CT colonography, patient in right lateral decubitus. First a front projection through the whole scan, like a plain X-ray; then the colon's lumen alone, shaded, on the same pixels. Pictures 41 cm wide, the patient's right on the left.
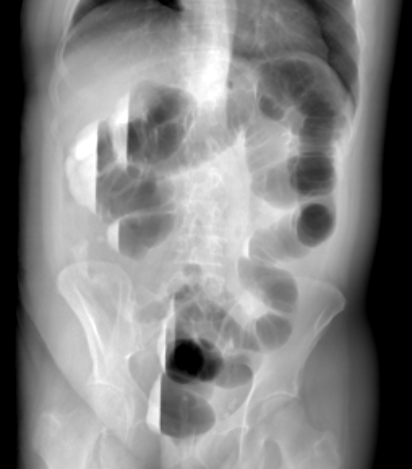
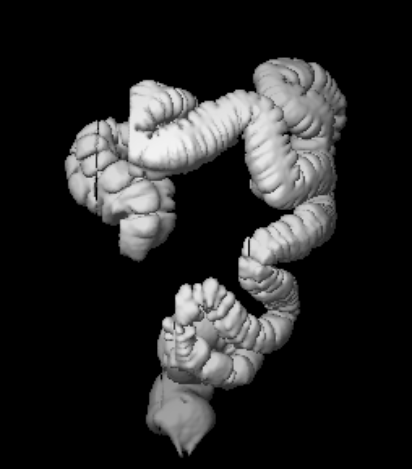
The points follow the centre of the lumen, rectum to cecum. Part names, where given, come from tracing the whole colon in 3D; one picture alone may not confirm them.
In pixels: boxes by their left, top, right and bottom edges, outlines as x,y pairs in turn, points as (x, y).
Rectum: (190, 447) -> (193, 417) -> (176, 398) -> (185, 380).
Upper rectum or lowest sigmoid colon: (185, 380) -> (202, 357) -> (192, 362).
Sigmoid colon: (192, 362) -> (179, 356) -> (187, 323) -> (221, 328) -> (244, 354) -> (233, 373) -> (202, 370) -> (183, 345) -> (184, 313) -> (213, 299) -> (232, 324) -> (257, 337) -> (275, 322) -> (284, 306).
Sigmoid-descending junction: (284, 306) -> (277, 288) -> (258, 275) -> (258, 260).
Descending colon: (258, 260) -> (285, 242) -> (310, 223) -> (318, 226) -> (319, 214) -> (317, 182) -> (318, 143) -> (328, 107) -> (319, 95).
Left colic (splenic) flexure: (319, 95) -> (294, 78) -> (271, 92).
Transverse colon: (271, 92) -> (296, 110) -> (314, 127) -> (311, 166) -> (311, 178) -> (291, 184) -> (273, 174) -> (265, 135) -> (239, 113) -> (210, 134) -> (179, 152) -> (144, 154) -> (139, 122) -> (164, 102) -> (171, 122) -> (152, 139).
Right colic (hepatic) flexure: (152, 139) -> (114, 140) -> (102, 153).
Cecum-ascending junction: (102, 153) -> (118, 189) -> (126, 193).
Cecum: (126, 193) -> (142, 225).
Length along the centre, lowest rectum to cecum: 194 cm. Lumen volume: 2,420 mL gas, 100 mL fluid. Most fluid lies in the right colic (hepatic) flexure (60 mL). Widest in the rectum, 4.3 cm. Above the iliac crests, the splenic flexure rises 18 cm and the hepatic flexure 12 cm.